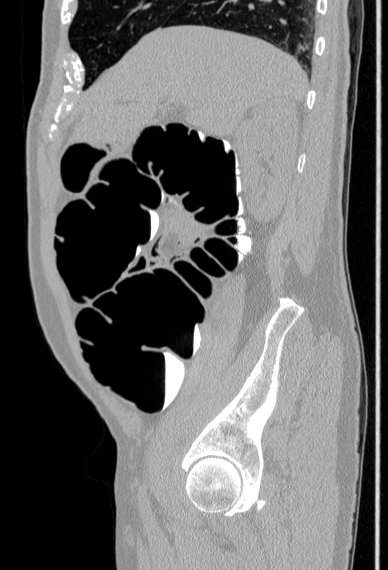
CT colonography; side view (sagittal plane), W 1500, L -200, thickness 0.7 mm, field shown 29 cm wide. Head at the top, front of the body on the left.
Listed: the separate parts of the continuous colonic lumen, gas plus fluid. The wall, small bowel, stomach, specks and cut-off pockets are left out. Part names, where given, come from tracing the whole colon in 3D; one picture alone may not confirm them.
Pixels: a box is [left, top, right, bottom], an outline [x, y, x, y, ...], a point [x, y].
Position: supine (lying on the back), as the fluid layers on the back side.
The plane lies 7 cm right of the midline. Colon lumen: 6 pieces.
1. Transverse colon running into the right colic (hepatic) flexure: outline [168, 124, 183, 125, 188, 136, 194, 130, 202, 143, 207, 137, 228, 143, 224, 152, 237, 156, 242, 211, 200, 221, 195, 216, 205, 207, 185, 208, 188, 190, 168, 193, 162, 168, 155, 175, 151, 160, 149, 174, 136, 165, 163, 194, 155, 208, 138, 205, 157, 214, 157, 229, 137, 245, 138, 253, 111, 287, 81, 295, 83, 302, 74, 300, 57, 266, 55, 237, 65, 240, 56, 233, 59, 214, 78, 199, 94, 210, 86, 195, 93, 185, 110, 184, 99, 177, 104, 166, 120, 158, 136, 165, 133, 150, 143, 130, 166, 131]; 5.2 cm wide; a little fluid, tagged (690 HU), fluid at [222, 141, 229, 150], [234, 156, 242, 215] and [147, 210, 158, 237].
2. Cecum near the ascending colon: [76, 268, 203, 412]; 5.3 cm wide; fluid fills about 10%, tagged (1090 HU), up to 17 mm deep, fluid at [191, 329, 200, 353] and [162, 352, 184, 408].
3. Ascending colon: outline [179, 261, 190, 264, 209, 280, 210, 293, 207, 296, 203, 296, 192, 287, 188, 281, 177, 271, 174, 264]; 1.2 cm wide; gas only.
4. Ascending colon: outline [194, 248, 201, 249, 210, 259, 212, 259, 223, 270, 224, 273, 220, 276, 215, 276, 204, 271, 191, 258, 190, 254]; 1.0 cm wide; filled with gas.
5. Ascending colon: outline [237, 235, 247, 236, 250, 238, 250, 249, 243, 254, 241, 260, 238, 261, 232, 269, 228, 269, 205, 248, 205, 242, 208, 239, 220, 239, 235, 250, 236, 244, 233, 244, 228, 238, 235, 237]; 1.4 cm wide; fluid fills about 30%, tagged (1030 HU), up to 13 mm deep, fluid at [234, 235, 250, 262].
6. Ascending colon near the right colic (hepatic) flexure: [216, 219, 244, 234]; 1.1 cm wide; fluid fills about 30%, tagged (730 HU), up to 7 mm deep, fluid at [235, 219, 244, 233].